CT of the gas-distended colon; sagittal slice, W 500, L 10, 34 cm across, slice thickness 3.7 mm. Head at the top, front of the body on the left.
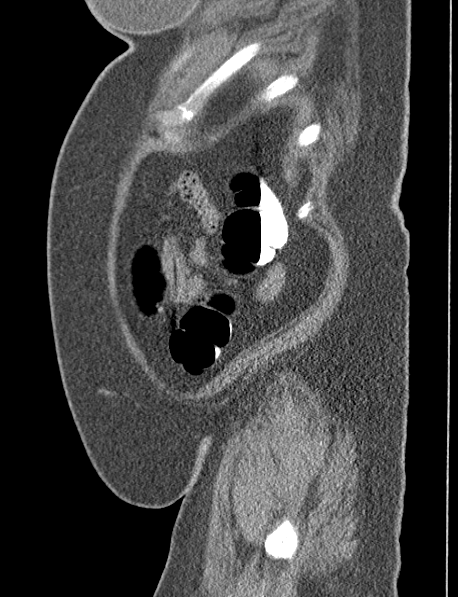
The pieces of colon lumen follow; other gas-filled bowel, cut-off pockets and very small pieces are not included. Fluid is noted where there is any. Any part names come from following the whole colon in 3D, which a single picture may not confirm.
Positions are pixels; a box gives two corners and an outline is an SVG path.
Position: supine (lying on the back), as the fluid layers on the posterior side.
The plane lies 14 cm left of the midline. 5 separate pieces of colon lumen.
1. Colon: outline M145 256H148L154 262L151 269L152 272L157 275V279L160 280L161 283V286L155 293L156 295L153 297L146 296L145 299L142 295L139 294L140 291L136 282L138 280L139 273L141 272V268L139 267L140 260H142V258H144Z; 1.6 cm wide.
2. Colon: outline M197 308L213 311L226 319L228 333L221 345L213 341L208 343L218 349V355L206 365L191 366L192 370L197 371L194 373L183 360L178 361L174 358L170 341L174 332H187L188 329L182 326V321Z; 2.5 cm wide; under 5% fluid, contrast-tagged, about 530 HU, up to 5 mm deep, fluid at x1=213 y1=348 x2=219 y2=358.
3. Colon: x1=217 y1=299 x2=228 y2=308; 0.7 cm wide.
4. Colon: x1=223 y1=210 x2=286 y2=269; 3.5 cm wide; fluid fills about 40%, tagged bright, near 910 HU, up to 23 mm deep, fluid at x1=256 y1=210 x2=286 y2=264.
5. Colon: outline M241 177L254 179L258 185H265L270 193L275 197L278 204H238L236 199L237 195L251 188L250 185H246L245 187L237 189L233 187L234 183Z; 1.4 cm wide; 35% of it is fluid, tagged bright, near 870 HU, up to 16 mm deep, fluid at x1=257 y1=184 x2=278 y2=205.